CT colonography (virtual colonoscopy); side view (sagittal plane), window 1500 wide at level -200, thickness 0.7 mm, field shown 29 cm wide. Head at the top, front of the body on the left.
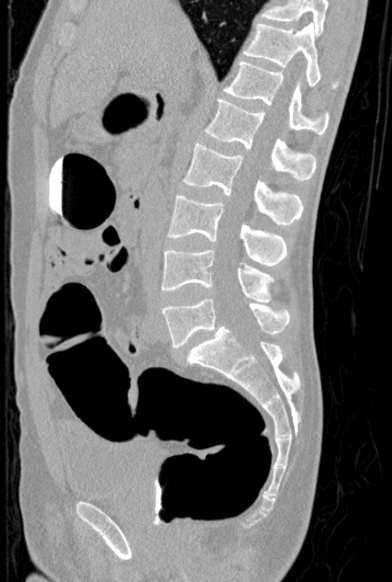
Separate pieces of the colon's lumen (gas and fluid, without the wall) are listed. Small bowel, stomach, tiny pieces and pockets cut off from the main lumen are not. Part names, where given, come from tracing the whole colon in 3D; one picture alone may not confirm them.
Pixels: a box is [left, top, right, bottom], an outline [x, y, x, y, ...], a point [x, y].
Patient prone (lying on the front): fluid settles along the front wall.
The plane lies in the midline. 4 separate pieces of colon lumen.
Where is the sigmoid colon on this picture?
[40, 283, 100, 341], 3.5 cm wide, filled with gas; stretch from the rectum to the sigmoid colon, outline [94, 336, 103, 338, 127, 368, 126, 402, 132, 418, 137, 412, 138, 379, 150, 368, 164, 368, 195, 383, 228, 387, 256, 409, 264, 424, 259, 434, 267, 440, 270, 463, 257, 496, 247, 508, 222, 519, 193, 519, 188, 515, 174, 516, 169, 521, 156, 519, 155, 482, 167, 458, 190, 454, 204, 460, 226, 445, 197, 448, 188, 444, 188, 437, 163, 440, 154, 429, 146, 435, 137, 432, 130, 439, 112, 441, 93, 430, 77, 415, 57, 385, 49, 372, 47, 357], 4.8 cm wide, under 5% fluid, tagged (650 HU), up to 7 mm deep, fluid at [154, 481, 162, 520].
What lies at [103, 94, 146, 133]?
Transverse colon near the right colic (hepatic) flexure, 2.4 cm wide, no fluid.
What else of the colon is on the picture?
Transverse colon, [49, 153, 115, 228], 4.5 cm wide, 20% of it is fluid, contrast-tagged, about 840 HU, up to 13 mm deep, fluid at [49, 157, 66, 220].